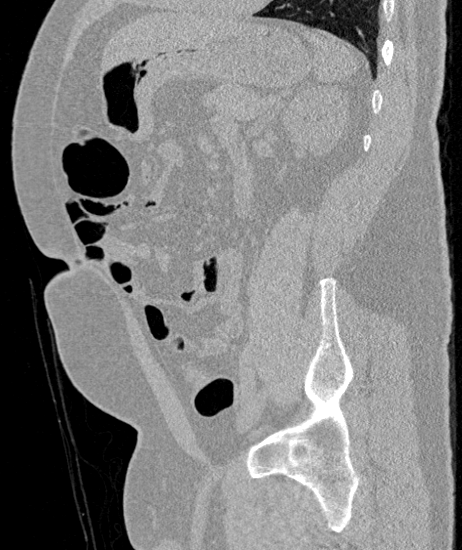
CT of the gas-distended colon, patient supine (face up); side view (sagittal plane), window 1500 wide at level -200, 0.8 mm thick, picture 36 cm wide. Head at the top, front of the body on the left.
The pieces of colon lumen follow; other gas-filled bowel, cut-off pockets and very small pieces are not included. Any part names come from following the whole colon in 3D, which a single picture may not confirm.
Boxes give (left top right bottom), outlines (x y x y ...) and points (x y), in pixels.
The plane lies 6 cm left of the midline. The open lumen of the colon shows in 2 places.
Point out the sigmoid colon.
(195 379 232 415), 2.3 cm wide, no fluid.
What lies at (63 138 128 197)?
Transverse colon, 4.2 cm wide, gas only.